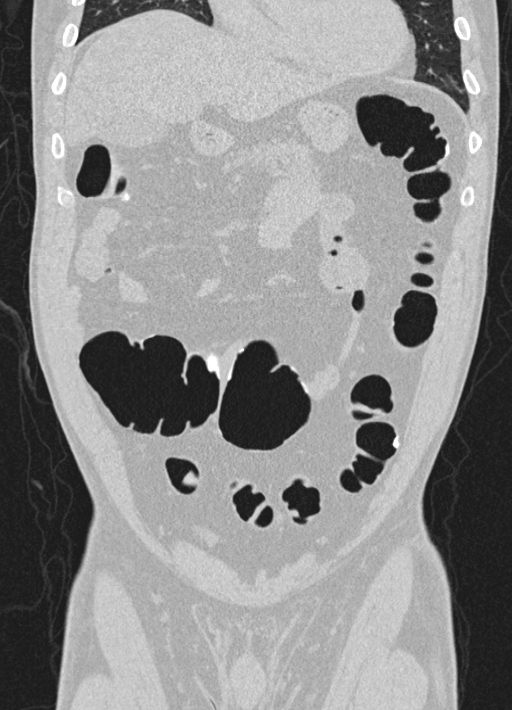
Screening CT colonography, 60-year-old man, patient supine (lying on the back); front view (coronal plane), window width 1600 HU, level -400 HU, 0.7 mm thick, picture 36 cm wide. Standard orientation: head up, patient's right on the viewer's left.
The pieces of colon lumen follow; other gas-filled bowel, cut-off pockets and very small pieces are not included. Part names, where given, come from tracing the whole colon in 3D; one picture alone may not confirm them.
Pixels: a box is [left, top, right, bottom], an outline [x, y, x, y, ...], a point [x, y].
15 separate pieces of colon lumen.
1. Colonic loop, on the patient's right: [77, 146, 109, 196]; 2.0 cm wide; no fluid.
2. Colonic loop, on the patient's right: [80, 332, 218, 435]; 5.2 cm wide; under 5% fluid, contrast-tagged, about 520 HU, fluid at [206, 354, 217, 361] and [207, 368, 218, 373].
3. Colonic loop, on the patient's right: outline [168, 459, 183, 460, 194, 465, 194, 467, 197, 470, 197, 473, 190, 469, 184, 474, 180, 481, 181, 484, 184, 486, 193, 487, 194, 488, 191, 492, 181, 492, 173, 485, 166, 467, 166, 461]; 1.3 cm wide; gas-filled, no fluid.
4. Colonic loop, near the midline: [219, 341, 309, 448]; 5.3 cm wide; gas, with bright residue at its wall.
5. Colonic loop, near the midline: outline [248, 485, 250, 486, 250, 492, 252, 494, 255, 495, 260, 493, 264, 497, 264, 499, 254, 507, 250, 516, 245, 520, 240, 516, 237, 510, 237, 505, 233, 500, 233, 497, 239, 490]; 1.4 cm wide; gas only.
6. Colonic loop, near the midline: [256, 506, 272, 526]; 0.9 cm wide; gas only.
7. Colonic loop, on the patient's left: outline [296, 480, 299, 480, 305, 488, 315, 488, 318, 492, 319, 509, 317, 512, 308, 514, 304, 517, 304, 522, 294, 520, 294, 518, 300, 518, 299, 511, 296, 508, 289, 508, 289, 503, 283, 499, 283, 493, 285, 490, 293, 485]; 1.8 cm wide; gas only.
8. Colonic loop, on the patient's left: outline [358, 455, 367, 457, 368, 459, 376, 462, 381, 462, 382, 468, 376, 474, 372, 483, 366, 483, 364, 480, 359, 479, 358, 483, 360, 487, 357, 491, 349, 491, 342, 485, 341, 476, 345, 470, 349, 470, 353, 473, 355, 472, 353, 463, 358, 460]; 1.5 cm wide; no fluid.
9. Colonic loop, on the patient's left: [351, 375, 392, 412]; 2.2 cm wide; gas only.
10. Colonic loop, on the patient's left: outline [373, 96, 392, 97, 407, 107, 418, 107, 423, 113, 432, 115, 433, 121, 428, 128, 432, 131, 437, 127, 434, 138, 445, 140, 442, 157, 434, 164, 409, 171, 404, 160, 414, 150, 413, 146, 396, 156, 383, 153, 382, 141, 371, 145, 359, 124, 357, 105, 361, 98]; 3.2 cm wide; gas, with bright residue at its wall.
11. Colonic loop, on the patient's left: [357, 422, 395, 460]; 2.2 cm wide; gas-filled; some tagged residue lies along the wall.
12. Colonic loop, on the patient's left: [394, 291, 436, 346]; 2.7 cm wide; no fluid.
13. Colonic loop, on the patient's left: outline [433, 172, 446, 174, 449, 179, 449, 186, 437, 198, 439, 212, 432, 220, 425, 220, 416, 215, 414, 206, 416, 204, 429, 204, 434, 199, 412, 196, 408, 190, 408, 180, 418, 174]; 1.8 cm wide; gas only.
14. Colonic loop, on the patient's left: [412, 274, 432, 286]; 0.8 cm wide; filled with gas.
15. Colonic loop, on the patient's left: [416, 254, 432, 263]; 0.7 cm wide; gas-filled, no fluid.